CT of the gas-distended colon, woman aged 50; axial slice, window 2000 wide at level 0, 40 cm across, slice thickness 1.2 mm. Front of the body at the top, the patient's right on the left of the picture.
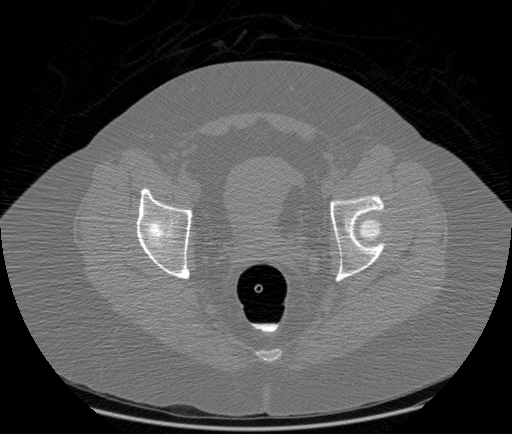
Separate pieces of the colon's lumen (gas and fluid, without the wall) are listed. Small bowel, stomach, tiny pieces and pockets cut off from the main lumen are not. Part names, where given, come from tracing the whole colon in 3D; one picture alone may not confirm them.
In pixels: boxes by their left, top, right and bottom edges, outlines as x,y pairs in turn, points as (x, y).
Position: supine, as the fluid layers on the back side.
Level: about 11 cm below the top of the iliac crests. The open lumen of the colon shows in one place.
1. Rectum, near the midline: (l=237, t=265, r=286, b=331); 3.7 cm wide; about 10% fluid, tagged (800 HU), up to 9 mm deep, fluid at (l=250, t=321, r=278, b=331).